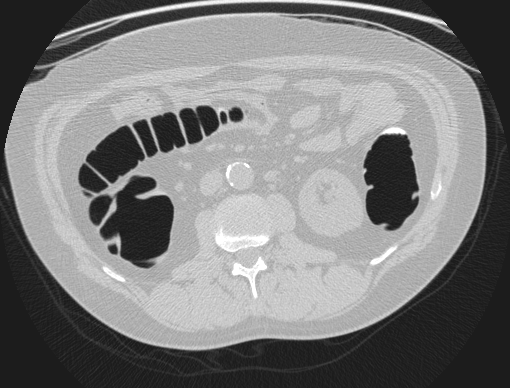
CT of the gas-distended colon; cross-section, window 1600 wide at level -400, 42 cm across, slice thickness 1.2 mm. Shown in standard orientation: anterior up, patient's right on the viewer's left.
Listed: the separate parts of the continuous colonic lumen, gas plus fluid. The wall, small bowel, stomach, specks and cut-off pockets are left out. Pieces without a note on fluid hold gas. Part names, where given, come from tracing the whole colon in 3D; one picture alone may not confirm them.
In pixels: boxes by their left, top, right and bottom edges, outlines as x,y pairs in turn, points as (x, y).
Position: prone (face down), as the fluid layers on the front side.
The slice lies about 7 cm above the iliac crests. Colon lumen: 9 pieces.
Transverse colon, on the patient's right, at outline (84,164,106,184,104,188,98,191,94,191,81,185,79,173,81,167): 1.4 cm wide. Transverse colon, on the patient's right, at outline (125,126,136,140,143,158,138,159,133,167,123,174,118,174,116,179,111,182,87,161,87,157,92,151,96,151,97,146,109,135): 3.2 cm wide. Cecum near the ascending colon, on the patient's right, at (l=90, t=196, r=111, b=223): 1.4 cm wide. Upper cecum or lowest ascending colon, on the patient's right, at outline (133,177,151,178,155,183,150,189,135,194,136,199,166,196,172,205,166,249,141,260,150,264,146,267,121,255,122,241,118,231,108,237,101,233,117,210,117,194): 4.2 cm wide. Transverse colon, on the patient's right, at outline (143,120,146,122,156,148,156,151,152,155,147,154,140,135,134,127,135,123): 1.0 cm wide. Transverse colon, on the patient's right, at (l=152, t=113, r=184, b=151): 1.9 cm wide. Transverse colon, on the patient's right, at outline (198,107,211,108,216,115,218,124,214,130,209,134,206,134,203,125,198,118,197,120,201,138,190,143,188,141,180,113,184,109,190,109,198,118): 1.4 cm wide. Transverse colon, near the midline, at (l=229, t=108, r=241, b=120): 0.9 cm wide. Descending colon, on the patient's left, at (l=364, t=127, r=417, b=229): 3.8 cm wide, about 5% fluid, tagged (560 HU), up to 8 mm deep, fluid at (l=382, t=127, r=405, b=136).